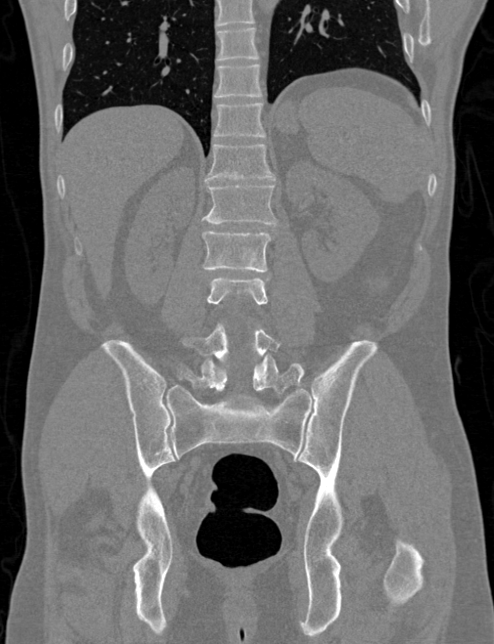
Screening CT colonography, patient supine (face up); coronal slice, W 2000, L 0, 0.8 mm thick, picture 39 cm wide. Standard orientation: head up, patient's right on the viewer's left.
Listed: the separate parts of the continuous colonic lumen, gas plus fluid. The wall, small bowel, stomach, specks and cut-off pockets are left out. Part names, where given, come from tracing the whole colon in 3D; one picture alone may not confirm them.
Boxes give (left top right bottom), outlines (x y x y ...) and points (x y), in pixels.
One piece of colon lumen.
1. Colonic loop, near the midline: (197 455 280 566); 4.3 cm wide; gas-filled, no fluid.